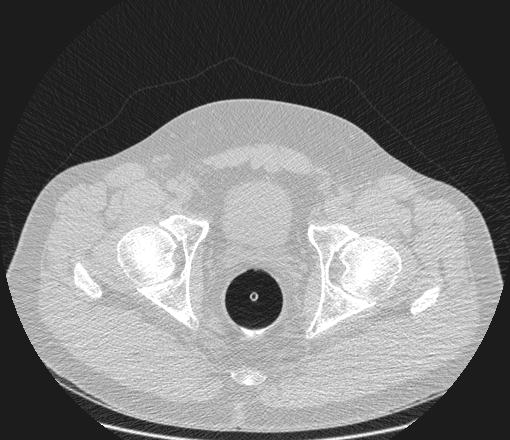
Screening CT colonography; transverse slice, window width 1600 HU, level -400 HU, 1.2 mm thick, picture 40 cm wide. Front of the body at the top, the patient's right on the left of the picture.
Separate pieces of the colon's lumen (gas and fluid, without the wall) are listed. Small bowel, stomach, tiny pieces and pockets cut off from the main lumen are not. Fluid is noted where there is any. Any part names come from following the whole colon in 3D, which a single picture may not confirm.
In pixels: boxes by their left, top, right and bottom edges, outlines as x,y pairs in turn, points as (x, y).
Position: supine (face up), as the fluid layers on the back side.
Level: about 15 cm below the top of the iliac crests. One piece of colon lumen.
Rectum, near the midline, at (l=226, t=270, r=282, b=336): 4.3 cm wide, about 10% fluid, tagged (380 HU), up to 9 mm deep, fluid at (l=240, t=325, r=268, b=336).